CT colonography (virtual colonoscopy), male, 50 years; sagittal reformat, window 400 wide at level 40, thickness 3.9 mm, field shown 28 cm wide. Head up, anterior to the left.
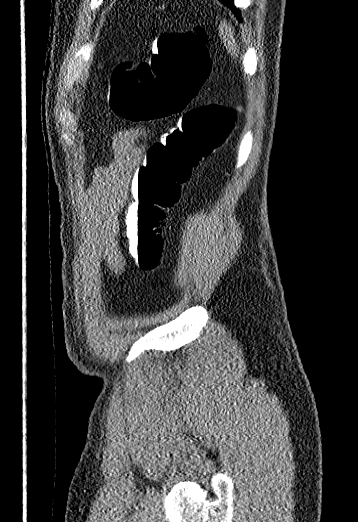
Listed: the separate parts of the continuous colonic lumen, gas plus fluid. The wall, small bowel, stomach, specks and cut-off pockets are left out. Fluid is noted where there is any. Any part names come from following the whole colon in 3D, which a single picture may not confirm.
Positions are pixels; a box gives two corners and an outline is an SVG path.
Patient prone: fluid settles along the front wall.
The plane lies 14 cm left of the midline. The open lumen of the colon shows in 2 places.
| Part | Place | Width | Content |
| --- | --- | --- | --- |
| left colic (splenic) flexure running into the transverse colon | outline M187 34L205 47L199 45L198 50L209 59V70L181 109L134 120L117 113L110 95L114 74L132 72L135 83L141 85L139 67L146 64L156 80L153 56L164 54L153 51L154 41L164 35Z | 3.6 cm | a little fluid, tagged bright, near 520 HU, up to 6 mm deep, fluid at x1=153 y1=39 x2=160 y2=53 |
| descending colon | outline M215 105L224 108L232 126L205 155L197 145L191 146L199 158L193 154L196 164L182 163L190 169L185 180L170 181L179 187L174 202L164 206L151 203L163 215L150 227L154 232L151 234L160 242L159 254L153 266L143 267L132 255L127 235L126 216L135 202V172L148 166L152 147L158 143L165 148L168 136L175 131L185 134L183 119L188 113Z | 3.1 cm | 10% of it is fluid, contrast-tagged, about 670 HU, up to 11 mm deep, fluid at x1=126 y1=172 x2=139 y2=262 |